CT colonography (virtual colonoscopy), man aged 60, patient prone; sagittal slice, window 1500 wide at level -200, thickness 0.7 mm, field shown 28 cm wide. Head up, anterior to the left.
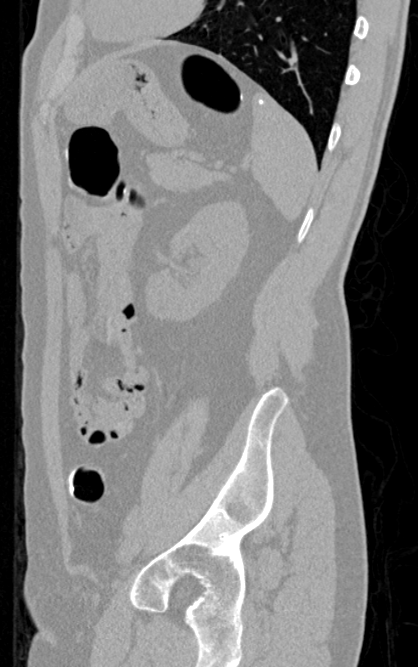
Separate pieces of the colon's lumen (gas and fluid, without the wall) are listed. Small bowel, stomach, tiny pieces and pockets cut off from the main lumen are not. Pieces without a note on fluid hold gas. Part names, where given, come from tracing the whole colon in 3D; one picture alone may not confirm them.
Boxes give (left top right bottom), outlines (x y x y ...) and points (x y), in pixels.
The plane lies 6 cm left of the midline. The open lumen of the colon shows in 3 places.
Transverse colon at (66 128 118 195): 3.1 cm wide. Sigmoid colon at (69 469 102 501): 1.9 cm wide, fluid fills about 15%, contrast-tagged, about 720 HU, up to 5 mm deep, fluid at (69 471 76 495). Descending colon running into the left colic (splenic) flexure at (182 56 239 111): 2.7 cm wide.